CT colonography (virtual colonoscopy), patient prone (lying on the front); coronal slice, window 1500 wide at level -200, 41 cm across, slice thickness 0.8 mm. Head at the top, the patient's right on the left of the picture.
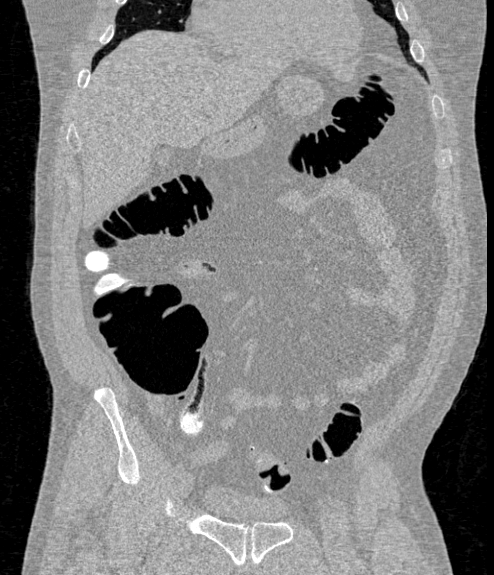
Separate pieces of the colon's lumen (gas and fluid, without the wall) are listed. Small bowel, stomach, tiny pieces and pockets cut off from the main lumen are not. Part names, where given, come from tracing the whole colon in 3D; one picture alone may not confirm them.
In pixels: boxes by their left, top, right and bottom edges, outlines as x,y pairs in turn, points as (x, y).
The open lumen of the colon shows in 11 places.
Ascending colon near the hepatic flexure, on the patient's right, at (l=86, t=251, r=108, b=272): 1.8 cm wide, fluid-filled, almost no gas, tagged (1140 HU). Ascending colon near the cecum, on the patient's right, at (l=93, t=284, r=207, b=394): 5.9 cm wide, gas only. Ascending colon, on the patient's right, at outline (107,274,122,274,122,276,127,280,121,285,103,293,99,294,95,292,94,289,102,276): 1.3 cm wide, fluid-filled, almost no gas, tagged bright, near 660 HU. Hepatic flexure running into the ascending colon, on the patient's right, at outline (98,230,104,232,115,240,111,244,112,246,106,247,99,245,95,239,95,233): 1.1 cm wide, almost all gas. Hepatic flexure, on the patient's right, at outline (113,211,135,234,127,238,122,238,120,236,116,236,104,227,105,221,111,224,113,223,113,221,110,218): 1.3 cm wide, gas-filled, no fluid. Transverse colon running into the hepatic flexure, on the patient's right, at outline (181,175,189,176,194,182,199,179,209,193,210,208,207,204,205,206,207,216,200,219,197,204,194,203,192,209,196,221,187,218,187,224,181,227,183,233,179,235,171,234,167,226,155,233,135,231,118,208,122,205,126,207,141,195,147,195,154,202,157,197,152,189,157,186,165,193,167,189,162,184,174,179,181,191,187,194,189,192,180,179): 3.0 cm wide, no fluid. Sigmoid colon, near the midline, at outline (274,466,276,466,277,473,281,477,287,475,289,476,289,480,278,489,271,488,270,484,272,481,272,476,269,473,263,477,260,475,260,473,268,471): 1.1 cm wide, gas, with bright residue at its wall. Transverse colon near the splenic flexure, on the patient's left, at outline (367,84,379,85,390,96,385,99,393,106,392,114,383,113,385,121,380,116,376,118,383,126,378,133,373,138,369,135,367,144,349,161,339,159,339,167,333,172,324,165,324,175,316,177,311,164,308,172,302,156,299,171,290,159,301,137,306,138,312,133,317,144,320,130,329,136,328,126,345,132,333,121,341,117,333,115,332,110,342,99,353,98,359,103,364,97,360,93,362,87,377,90): 2.8 cm wide, no fluid. Sigmoid colon, on the patient's left, at (l=313, t=441, r=325, b=461): 1.0 cm wide, gas-filled, no fluid. Sigmoid colon, on the patient's left, at outline (340,413,349,417,358,417,360,431,355,433,356,438,340,455,334,455,329,444,325,440,324,433,328,430,329,425,334,422,333,419,335,415): 2.2 cm wide, no fluid. Sigmoid colon, on the patient's left, at (l=341, t=404, r=358, b=414): 0.6 cm wide, no fluid.